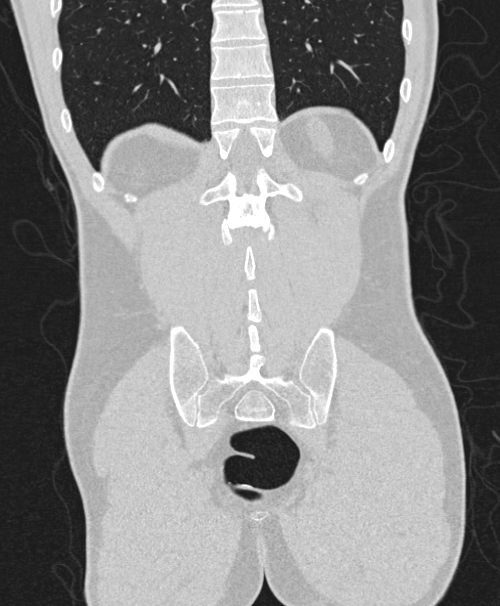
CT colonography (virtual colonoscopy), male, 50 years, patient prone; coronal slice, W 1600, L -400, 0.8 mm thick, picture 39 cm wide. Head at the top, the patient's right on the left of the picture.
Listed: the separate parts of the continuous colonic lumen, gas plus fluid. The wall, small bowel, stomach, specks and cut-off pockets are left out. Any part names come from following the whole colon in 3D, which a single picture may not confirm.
In pixels: boxes by their left, top, right and bottom edges, outlines as x,y pairs in turn, points as (x, y).
Colon lumen: 2 pieces.
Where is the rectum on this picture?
Near the midline, (l=225, t=426, r=299, b=488), 3.4 cm wide, gas-filled, no fluid; near the midline, (l=235, t=489, r=258, b=499), 0.7 cm wide, no fluid.